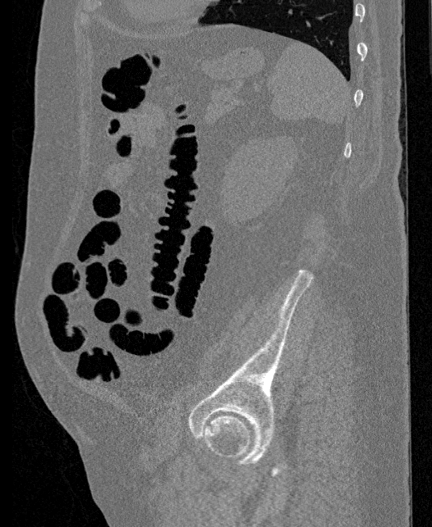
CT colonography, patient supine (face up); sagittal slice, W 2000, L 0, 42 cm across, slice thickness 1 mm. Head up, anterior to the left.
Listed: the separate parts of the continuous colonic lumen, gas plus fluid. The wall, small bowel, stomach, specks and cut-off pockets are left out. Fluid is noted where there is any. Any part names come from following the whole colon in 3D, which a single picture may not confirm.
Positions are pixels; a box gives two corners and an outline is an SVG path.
The plane lies 10 cm left of the midline. 5 separate pieces of colon lumen.
1. Colon: outline M94 348H100L102 354L105 356H107L109 352L113 357L119 373L116 378L112 369L109 373L110 379L107 381L103 379L100 373L93 378H85L79 375L77 369L81 354L86 352L88 357L92 356L94 354Z; 2.1 cm wide.
2. Colon: x1=102 y1=55 x2=150 y2=111; 2.9 cm wide.
3. Colon: outline M191 137H195L196 153L189 176L196 188L187 190L194 199L183 202L190 208L184 216L189 226L180 229L184 239L175 256V276L165 283L173 288L168 295L152 289V271L159 265L153 259L161 252L155 244L163 243L155 234L170 228L159 219L170 216L166 207L171 209L168 202H175L168 193L176 190L165 184L178 174L170 166L177 156L171 150L176 139Z; 2.1 cm wide.
4. Colon: x1=153 y1=297 x2=167 y2=308; 1.0 cm wide.
5. Colon: x1=177 y1=125 x2=194 y2=134; 0.7 cm wide.